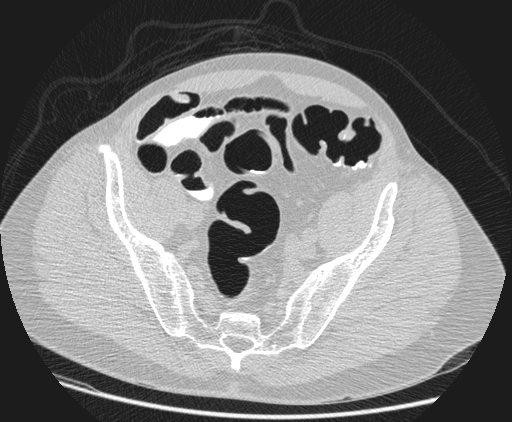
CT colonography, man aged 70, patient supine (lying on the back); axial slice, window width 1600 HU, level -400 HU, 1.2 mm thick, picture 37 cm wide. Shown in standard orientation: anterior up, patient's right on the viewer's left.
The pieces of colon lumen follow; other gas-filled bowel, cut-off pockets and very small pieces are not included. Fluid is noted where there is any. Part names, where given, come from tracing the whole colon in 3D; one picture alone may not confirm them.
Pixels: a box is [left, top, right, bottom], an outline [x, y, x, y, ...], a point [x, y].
The slice lies about 9 cm below the top of the iliac crests. 3 separate pieces of colon lumen.
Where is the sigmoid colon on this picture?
Sigmoid colon near the rectum, near the midline, outline [241, 181, 254, 184, 244, 187, 241, 190, 244, 194, 262, 192, 273, 199, 278, 210, 278, 226, 272, 241, 260, 251, 236, 258, 246, 266, 248, 275, 240, 291, 229, 296, 213, 278, 208, 261, 208, 234, 216, 221, 246, 235, 252, 232, 247, 224, 231, 219, 217, 207, 221, 196], 2.6 cm wide; near the midline, [224, 130, 270, 174], 2.5 cm wide, under 5% fluid, tagged bright, near 700 HU, up to 4 mm deep, fluid at [251, 169, 264, 174]; on the patient's left, outline [316, 105, 327, 109, 329, 113, 344, 113, 347, 123, 336, 135, 344, 143, 351, 141, 357, 134, 352, 125, 356, 119, 362, 118, 364, 127, 371, 125, 371, 119, 380, 139, 378, 147, 366, 156, 366, 161, 359, 159, 353, 165, 346, 164, 342, 154, 333, 161, 327, 155, 328, 145, 322, 138, 318, 140, 319, 148, 315, 154, 298, 140, 293, 133, 294, 119, 299, 114, 302, 123, 306, 125, 308, 120, 305, 110], 2.0 cm wide, gas-filled; some tagged residue lies along the wall.